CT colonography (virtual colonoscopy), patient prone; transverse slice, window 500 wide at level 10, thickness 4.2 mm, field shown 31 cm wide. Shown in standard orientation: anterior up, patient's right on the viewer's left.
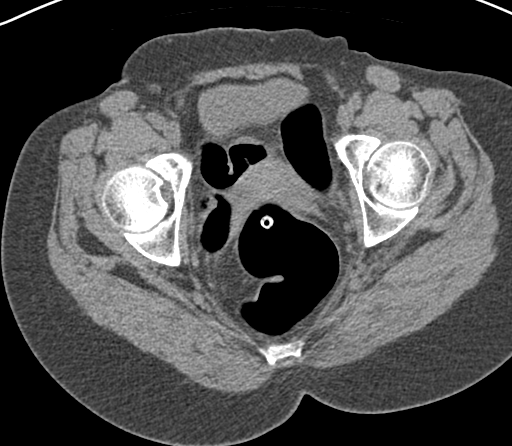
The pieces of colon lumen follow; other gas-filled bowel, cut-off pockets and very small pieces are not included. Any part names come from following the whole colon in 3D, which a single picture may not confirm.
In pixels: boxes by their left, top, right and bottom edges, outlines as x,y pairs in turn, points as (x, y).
Level: about 12 cm below the iliac crests. The open lumen of the colon shows in 2 places.
| Part | Side | Place | Width | Content |
| --- | --- | --- | --- | --- |
| rectum | - | outline (271,209,324,234,333,245,337,260,330,287,305,313,275,332,257,327,246,312,258,302,265,286,282,285,286,277,278,271,252,272,241,253,241,235,249,219,256,212,261,214,257,216,258,224,265,239,275,225) | 3.5 cm | gas, with bright residue at its wall |
| sigmoid colon | on the patient's left | (l=283, t=108, r=328, b=183) | 2.3 cm | gas-filled, no fluid |